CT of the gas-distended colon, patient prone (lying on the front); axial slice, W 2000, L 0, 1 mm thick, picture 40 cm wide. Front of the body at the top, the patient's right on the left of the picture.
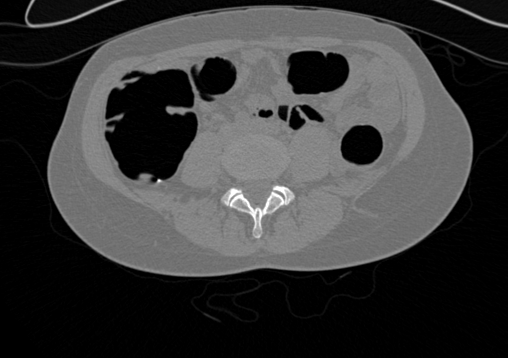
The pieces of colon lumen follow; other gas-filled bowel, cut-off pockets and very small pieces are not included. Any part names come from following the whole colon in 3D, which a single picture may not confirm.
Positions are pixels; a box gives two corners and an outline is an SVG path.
Level: at the iliac crests. Colon lumen: 4 pieces.
Cecum near the ascending colon, on the patient's right, at x1=105 y1=70 x2=196 y2=181: 5.1 cm wide, filled with gas. Transverse colon, on the patient's right, at outline M216 57L227 61L230 67L234 68L235 78L231 86L224 92L206 93L205 95L211 98L207 100L201 96L191 70L193 67L197 76L206 60Z: 2.6 cm wide, gas-filled, no fluid. Transverse colon, on the patient's left, at x1=288 y1=51 x2=348 y2=93: 3.2 cm wide, filled with gas. Descending colon, on the patient's left, at x1=341 y1=126 x2=381 y2=163: 2.9 cm wide, gas only.